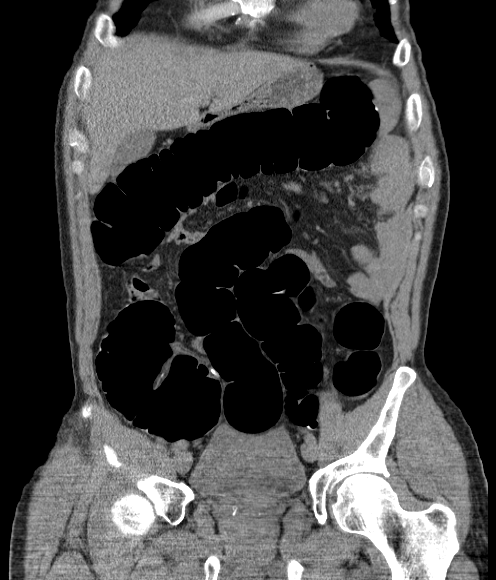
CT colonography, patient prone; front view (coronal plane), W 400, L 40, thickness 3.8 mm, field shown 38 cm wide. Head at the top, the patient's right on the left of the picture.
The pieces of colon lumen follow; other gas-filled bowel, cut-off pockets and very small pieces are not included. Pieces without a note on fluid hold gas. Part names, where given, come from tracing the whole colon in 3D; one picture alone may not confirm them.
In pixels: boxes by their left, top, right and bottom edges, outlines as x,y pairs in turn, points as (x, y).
7 separate pieces of colon lumen.
Transverse colon near the splenic flexure, across the midline, at outline (342,78,354,78,364,89,377,120,374,136,355,159,306,168,298,156,287,170,276,170,272,160,269,172,260,162,248,176,230,171,196,204,187,202,185,209,175,204,175,222,166,229,155,225,162,236,151,249,116,263,104,259,93,225,115,225,100,218,96,202,109,184,129,197,118,183,127,168,146,160,154,172,152,156,160,163,164,150,175,157,171,147,177,141,239,116,285,109,294,119,294,109,312,104,330,121,329,112,341,110,322,103,323,91,329,81): 4.2 cm wide. Cecum near the ascending colon, on the patient's right, at outline (150,302,164,307,172,318,172,338,162,340,170,352,161,361,150,390,156,392,163,385,178,357,194,359,194,369,204,367,204,377,217,381,219,386,214,423,191,438,182,434,171,440,163,431,151,431,151,423,144,427,136,425,135,419,143,409,130,418,115,407,108,397,113,391,104,389,104,380,97,371,99,354,111,354,109,348,102,346,111,334,111,325,126,308): 4.7 cm wide. Sigmoid colon, near the midline, at outline (259,207,281,213,289,230,288,239,276,250,268,246,257,265,241,267,231,261,237,273,232,284,213,286,231,294,233,316,227,322,236,324,253,341,277,375,278,416,262,429,244,430,233,425,225,411,226,390,238,379,224,377,215,367,206,347,207,337,215,331,198,334,189,327,177,289,189,284,180,276,183,254,202,241,213,227): 4.1 cm wide. Sigmoid colon, near the midline, at outline (285,256,294,256,304,265,305,284,296,293,289,291,293,284,287,283,260,295,284,298,296,312,294,325,311,327,320,337,319,358,310,361,319,365,320,378,314,385,301,389,304,394,293,400,296,405,292,411,287,400,291,390,281,375,287,371,280,370,280,362,263,347,266,340,254,335,244,324,237,305,241,297,235,292,244,273,256,269,266,272): 3.4 cm wide. Sigmoid colon, on the patient's left, at (l=294, t=396, r=315, b=425): 1.4 cm wide. Sigmoid colon, on the patient's left, at (l=334, t=304, r=382, b=348): 3.2 cm wide. Sigmoid-descending junction, on the patient's left, at (l=334, t=353, r=379, b=394): 2.2 cm wide.